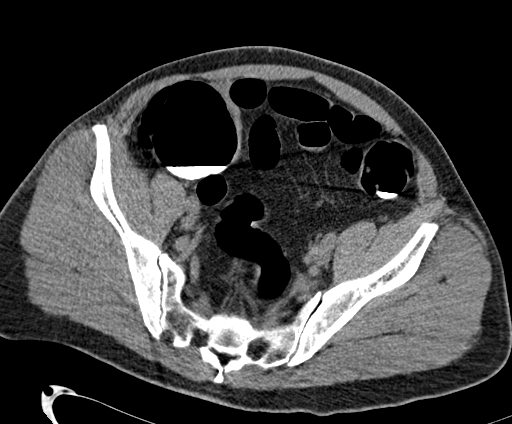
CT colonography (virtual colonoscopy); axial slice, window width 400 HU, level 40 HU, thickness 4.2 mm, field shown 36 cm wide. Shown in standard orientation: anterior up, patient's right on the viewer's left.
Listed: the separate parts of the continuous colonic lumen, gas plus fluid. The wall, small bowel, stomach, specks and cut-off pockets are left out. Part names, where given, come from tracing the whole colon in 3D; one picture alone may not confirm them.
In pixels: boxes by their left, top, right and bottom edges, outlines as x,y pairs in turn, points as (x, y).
The fluid lies against the posterior wall of the bowel, so the patient is supine.
Height: about 8 cm below the top of the iliac crests. The open lumen of the colon shows in 4 places.
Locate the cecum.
On the patient's right, (l=142, t=82, r=235, b=178), 5.4 cm wide, 10% of it is fluid, tagged bright, near 1000 HU, up to 10 mm deep, fluid at (l=167, t=164, r=224, b=178).
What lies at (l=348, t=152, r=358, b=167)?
Sigmoid colon, 0.7 cm wide, gas-filled, no fluid.
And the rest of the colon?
Sigmoid colon near the rectum, near the midline, outline (246,196,255,200,259,206,258,215,249,221,248,227,266,237,276,247,285,267,286,275,278,291,264,289,264,266,254,254,234,251,219,239,218,227,225,221,225,211,239,198), 2.1 cm wide, filled with gas.
Sigmoid colon, on the patient's left, (l=363, t=142, r=411, b=192), 2.1 cm wide, gas-filled; some tagged residue lies along the wall.